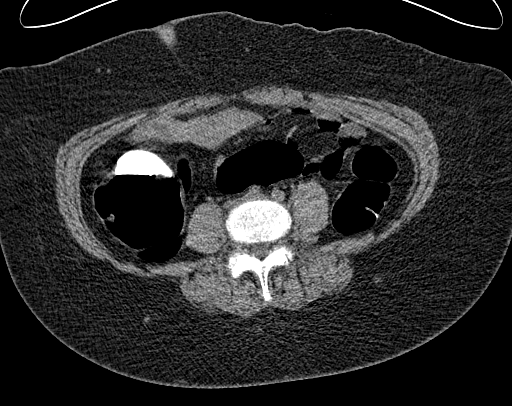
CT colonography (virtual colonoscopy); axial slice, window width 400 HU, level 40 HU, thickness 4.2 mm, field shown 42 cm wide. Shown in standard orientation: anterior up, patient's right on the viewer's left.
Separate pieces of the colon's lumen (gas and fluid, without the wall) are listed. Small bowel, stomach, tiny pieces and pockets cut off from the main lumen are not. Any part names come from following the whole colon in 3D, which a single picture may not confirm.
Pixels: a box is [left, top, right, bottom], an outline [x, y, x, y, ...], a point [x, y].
The fluid lies against the front wall of the bowel, so the patient is prone.
The slice lies about 1 cm above the top of the iliac crests. Colon lumen: 5 pieces.
| Part | Side | Place | Width | Content |
| --- | --- | --- | --- | --- |
| colonic loop | on the patient's right | [96, 151, 181, 246] | 4.9 cm | about 20% fluid, contrast-tagged, about 970 HU, up to 22 mm deep, fluid at [115, 151, 170, 177] |
| colonic loop | on the patient's right | outline [176, 240, 179, 241, 179, 245, 176, 251, 171, 255, 156, 259, 145, 258, 141, 255, 143, 253, 148, 253, 152, 249, 155, 250, 157, 247, 169, 244] | 1.0 cm | gas only |
| colonic loop | across the midline | [219, 144, 302, 191] | 3.2 cm | gas only |
| colonic loop | on the patient's left | [333, 183, 387, 230] | 2.5 cm | gas only |
| colonic loop | on the patient's left | [353, 148, 394, 180] | 2.4 cm | no fluid |